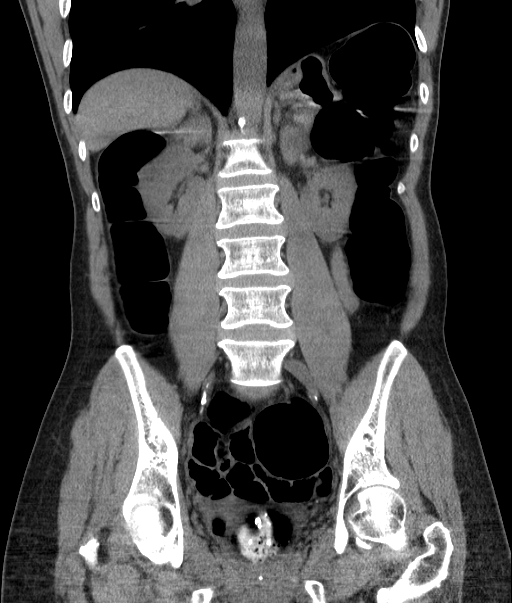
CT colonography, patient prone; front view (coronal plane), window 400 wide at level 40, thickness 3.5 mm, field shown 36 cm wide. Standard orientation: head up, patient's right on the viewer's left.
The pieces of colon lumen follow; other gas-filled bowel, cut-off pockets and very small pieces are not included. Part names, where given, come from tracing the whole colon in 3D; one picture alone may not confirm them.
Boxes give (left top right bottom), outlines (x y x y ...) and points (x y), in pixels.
Colon lumen: 10 pieces.
1. Loop of colon, on the patient's right: outline (143 135 159 139 159 145 137 166 135 180 122 183 137 193 143 215 111 219 100 183 101 159 112 144); 2.5 cm wide; gas only.
2. Loop of colon, on the patient's right: (113 223 167 281); 3.2 cm wide; gas only.
3. Loop of colon, on the patient's right: (124 283 169 331); 2.6 cm wide; gas-filled, no fluid.
4. Loop of colon, near the midline: (210 396 240 421); 1.7 cm wide; no fluid.
5. Rectum, near the midline: (235 536 285 547); 0.8 cm wide; filled with fluid, about 160 HU.
6. Rectum, near the midline: (239 551 284 558); 0.5 cm wide; filled with fluid, about 180 HU.
7. Loop of colon: (254 400 326 477); 4.8 cm wide; gas only.
8. Loop of colon, on the patient's left: (313 109 388 158); 3.2 cm wide; gas only.
9. Loop of colon, on the patient's left: (330 25 413 107); 4.3 cm wide; filled with gas.
10. Loop of colon, on the patient's left: (349 160 407 300); 4.0 cm wide; gas-filled, no fluid.